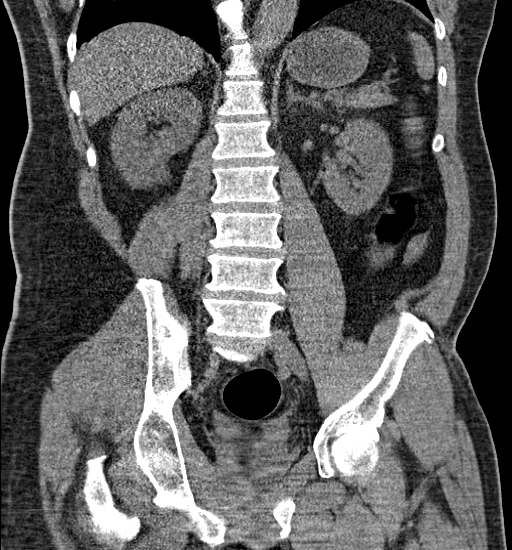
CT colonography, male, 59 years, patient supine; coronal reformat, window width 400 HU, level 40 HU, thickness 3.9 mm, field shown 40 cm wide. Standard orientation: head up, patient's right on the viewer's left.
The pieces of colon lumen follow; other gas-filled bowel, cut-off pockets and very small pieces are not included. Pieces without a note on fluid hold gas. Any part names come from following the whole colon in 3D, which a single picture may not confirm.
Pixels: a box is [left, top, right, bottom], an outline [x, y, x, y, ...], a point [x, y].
The open lumen of the colon shows in one place.
Rectosigmoid region, near the midline, at [224, 371, 279, 418]: 3.5 cm wide.